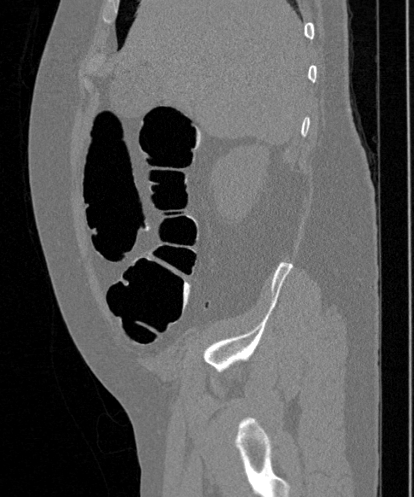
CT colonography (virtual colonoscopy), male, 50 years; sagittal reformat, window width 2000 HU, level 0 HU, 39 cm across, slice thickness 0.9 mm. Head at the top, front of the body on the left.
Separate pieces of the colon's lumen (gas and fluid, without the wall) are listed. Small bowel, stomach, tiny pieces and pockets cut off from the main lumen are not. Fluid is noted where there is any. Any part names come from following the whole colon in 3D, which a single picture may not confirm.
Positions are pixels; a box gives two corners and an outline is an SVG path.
Position: supine (face up), as the fluid layers on the back side.
The plane lies 11 cm right of the midline. The open lumen of the colon shows in 6 places.
1. Loop of colon: x1=83 y1=111 x2=143 y2=260; 4.8 cm wide.
2. Loop of colon: outline M143 258L189 284L186 304L173 324L167 323L165 329L159 331L143 321H134L155 335L148 342L136 341L127 334L122 317L110 309L106 297L112 285L120 282L126 287L129 284L124 273Z; 5.3 cm wide; a little fluid, tagged (840 HU), up to 7 mm deep, fluid at x1=182 y1=282 x2=189 y2=306.
3. Loop of colon: x1=139 y1=107 x2=200 y2=167; 4.8 cm wide; a little fluid, contrast-tagged, about 490 HU, up to 6 mm deep, fluid at x1=195 y1=131 x2=200 y2=144.
4. Loop of colon: x1=150 y1=170 x2=187 y2=209; 2.8 cm wide.
5. Loop of colon: outline M162 246L189 249L194 253L195 259L193 265L190 267V272L188 274L182 271L153 253L155 250Z; 2.0 cm wide.
6. Loop of colon: x1=159 y1=216 x2=196 y2=245; 2.6 cm wide; a trace of fluid.